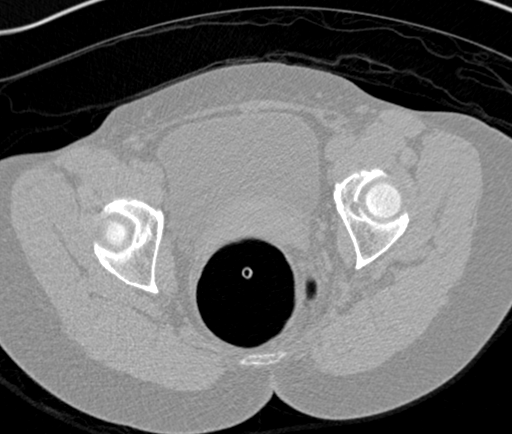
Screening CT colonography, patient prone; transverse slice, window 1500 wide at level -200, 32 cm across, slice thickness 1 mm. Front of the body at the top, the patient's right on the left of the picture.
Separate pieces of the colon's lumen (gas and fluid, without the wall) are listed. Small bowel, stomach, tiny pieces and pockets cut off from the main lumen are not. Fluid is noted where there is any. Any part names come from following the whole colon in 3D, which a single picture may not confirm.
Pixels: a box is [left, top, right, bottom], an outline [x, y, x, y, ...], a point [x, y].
Level: about 11 cm below the top of the iliac crests. Colon lumen: one piece.
| Part | Side | Place | Width |
| --- | --- | --- | --- |
| rectum | near the midline | [197, 240, 293, 346] | 6.0 cm |